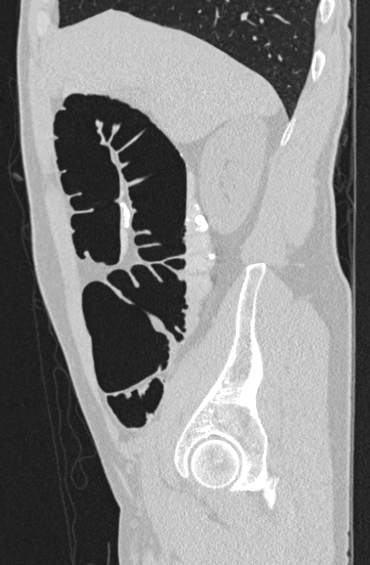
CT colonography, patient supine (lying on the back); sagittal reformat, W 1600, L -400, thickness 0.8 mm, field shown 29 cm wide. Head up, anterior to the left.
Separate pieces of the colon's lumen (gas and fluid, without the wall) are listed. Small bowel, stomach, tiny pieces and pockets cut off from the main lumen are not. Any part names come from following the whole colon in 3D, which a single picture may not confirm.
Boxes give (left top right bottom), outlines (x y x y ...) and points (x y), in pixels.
The plane lies 8 cm right of the midline. The open lumen of the colon shows in one place.
Stretch from the transverse colon to the cecum at outline (72 94 125 103 168 139 193 176 193 196 209 225 208 247 214 253 205 270 210 286 195 326 185 329 184 337 177 340 157 315 144 311 153 330 177 345 177 359 107 392 95 371 84 289 99 281 133 305 107 278 111 272 125 271 139 288 133 266 145 266 162 283 152 266 160 264 182 281 186 269 165 262 197 256 184 252 146 260 139 254 162 244 135 243 137 235 152 232 133 228 137 210 129 187 147 177 128 181 122 169 129 162 121 162 119 153 146 129 115 149 111 142 121 123 111 125 106 140 97 118 99 144 108 148 128 213 126 252 112 264 94 260 88 250 83 258 77 254 71 218 94 208 71 205 82 192 64 190 61 175 67 170 59 169 54 133 56 114 67 109 64 102): 5.2 cm wide, fluid fills about 15%, near 120 HU, up to 27 mm deep, fluid at (181 167 214 329), (115 186 129 257) and (167 340 177 363).